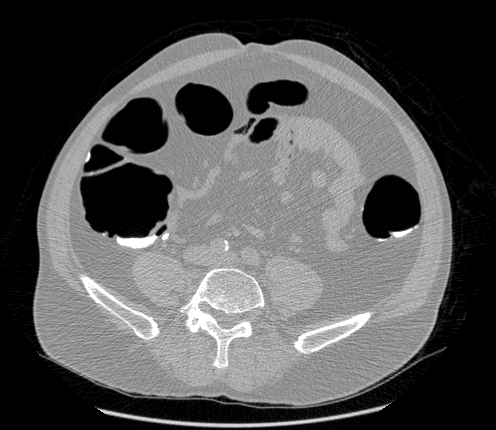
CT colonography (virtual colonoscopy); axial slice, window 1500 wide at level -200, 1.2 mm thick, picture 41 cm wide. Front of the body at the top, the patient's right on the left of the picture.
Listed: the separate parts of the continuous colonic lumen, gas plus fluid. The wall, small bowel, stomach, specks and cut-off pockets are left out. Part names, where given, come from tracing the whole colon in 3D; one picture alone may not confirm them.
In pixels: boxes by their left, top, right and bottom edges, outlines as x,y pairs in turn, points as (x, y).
Patient supine: fluid settles along the back wall.
The slice lies about 1 cm below the top of the iliac crests. 5 separate pieces of colon lumen.
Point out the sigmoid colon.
On the patient's right, (l=102, t=98, r=167, b=152), 3.8 cm wide, no fluid; near the midline, (l=176, t=83, r=232, b=134), 3.7 cm wide, filled with gas.
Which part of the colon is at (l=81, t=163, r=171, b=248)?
Cecum, 5.7 cm wide, 10% of it is fluid, tagged bright, near 1350 HU, up to 15 mm deep, fluid at (l=115, t=231, r=165, b=248).
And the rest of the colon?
Cecum, on the patient's right, outline (96,145,103,146,122,158,108,165,86,171,84,169,84,166,90,160,91,150), 1.6 cm wide, gas, with bright residue at its wall.
Junction of the sigmoid and descending colon, on the patient's left, (l=363, t=175, r=419, b=237), 4.2 cm wide, gas-filled; some tagged residue lies along the wall.